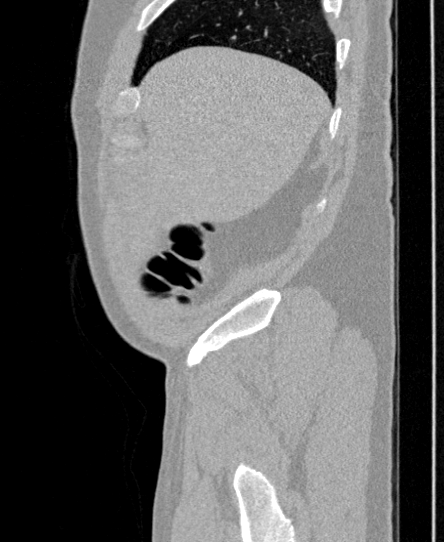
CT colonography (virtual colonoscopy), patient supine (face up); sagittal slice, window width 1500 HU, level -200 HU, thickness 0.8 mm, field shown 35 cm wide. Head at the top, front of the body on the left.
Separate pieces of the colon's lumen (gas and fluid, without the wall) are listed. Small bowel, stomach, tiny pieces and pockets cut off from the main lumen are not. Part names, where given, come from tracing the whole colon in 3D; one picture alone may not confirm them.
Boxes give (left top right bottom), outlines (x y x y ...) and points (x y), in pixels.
The plane lies 12 cm right of the midline. Colon lumen: 3 pieces.
Cecum at outline (146 275 154 277 169 287 169 289 158 292 152 289 148 290 148 288 143 283 143 279): 1.0 cm wide, gas only. Cecum at outline (164 253 170 253 178 260 195 269 200 280 199 281 187 272 185 275 192 287 186 288 180 284 173 284 163 276 153 272 148 267 149 262 158 256 166 260 167 257): 1.8 cm wide, gas-filled, no fluid. Cecum at (171 226 202 259): 1.9 cm wide, filled with gas.